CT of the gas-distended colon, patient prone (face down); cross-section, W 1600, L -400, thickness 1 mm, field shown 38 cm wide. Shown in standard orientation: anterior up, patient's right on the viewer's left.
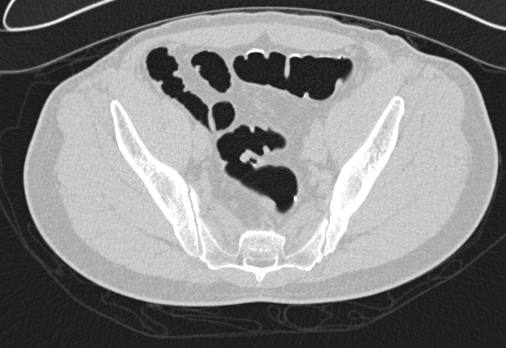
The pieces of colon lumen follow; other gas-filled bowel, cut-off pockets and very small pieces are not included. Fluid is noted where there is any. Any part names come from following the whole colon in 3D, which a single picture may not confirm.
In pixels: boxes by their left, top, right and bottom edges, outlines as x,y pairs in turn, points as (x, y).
Level: about 9 cm below the iliac crests. The open lumen of the colon shows in 2 places.
Sigmoid colon near the rectum, near the midline, at outline (241,126,247,127,251,133,255,132,255,127,270,131,283,139,281,147,276,146,271,150,264,144,261,154,245,148,238,159,244,164,248,162,255,171,271,166,286,168,293,174,296,191,286,209,279,210,270,196,248,186,227,171,229,162,222,158,217,142): 2.4 cm wide. Sigmoid colon, on the patient's left, at outline (253,48,263,50,267,54,265,59,272,52,283,55,285,79,290,75,290,55,293,53,316,59,343,55,351,65,344,77,335,80,332,92,326,97,314,98,308,91,299,96,269,83,247,81,237,74,234,68,236,57): 2.6 cm wide, 5% of it is fluid, contrast-tagged, about 480 HU, fluid at (l=243, t=48, r=267, b=57), (l=292, t=53, r=305, b=58) and (l=332, t=55, r=345, b=59).
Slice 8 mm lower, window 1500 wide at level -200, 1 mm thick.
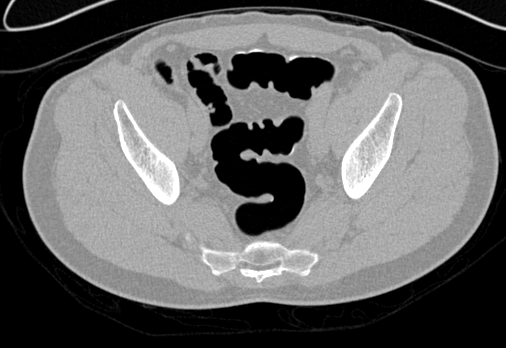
Colon lumen: 2 pieces.
Sigmoid colon near the rectum, across the midline, at outline (291,117,302,121,302,131,289,152,273,153,265,147,259,154,248,147,238,155,244,161,284,163,297,169,304,183,302,204,297,214,282,226,247,233,237,222,237,210,248,203,271,203,274,196,270,192,246,196,221,181,215,170,219,162,213,157,212,140,236,123,246,124,250,131,253,123,263,129,263,121,270,120,277,128): 2.6 cm wide. Sigmoid colon, near the midline, at outline (253,48,280,55,287,64,290,62,288,58,293,55,318,58,328,62,333,71,329,79,324,79,317,86,310,86,310,95,306,99,293,97,287,90,278,90,271,79,266,87,255,80,251,80,244,88,237,87,228,78,228,71,234,69,232,59,237,51): 2.4 cm wide, about 5% fluid, tagged (230 HU), up to 5 mm deep, fluid at (l=238, t=48, r=265, b=54) and (l=288, t=55, r=298, b=61).
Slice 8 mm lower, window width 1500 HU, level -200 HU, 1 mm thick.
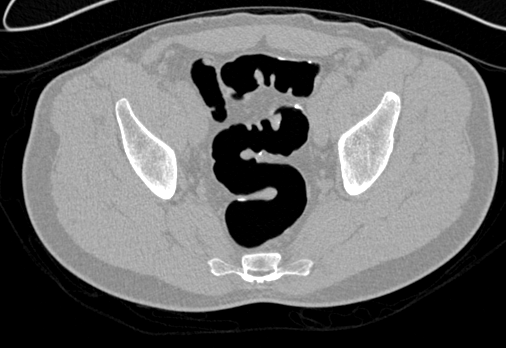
Colon lumen: 2 pieces.
Sigmoid colon near the rectum, across the midline, at outline (293,104,301,106,300,112,308,124,301,145,287,155,264,148,254,151,248,146,238,155,245,161,254,159,257,164,288,165,295,169,304,182,304,207,279,234,257,245,242,245,229,231,228,206,233,201,270,201,278,190,267,185,248,193,232,192,214,172,214,139,233,125,244,125,248,131,254,125,262,131,263,120,277,131,282,114,276,111): 3.3 cm wide, a little fluid, contrast-tagged, about 380 HU, up to 5 mm deep, fluid at (l=289, t=104, r=301, b=110). Sigmoid colon, across the midline, at outline (251,55,264,55,277,60,282,56,317,65,310,93,305,96,295,95,291,86,284,92,280,91,275,87,276,75,273,72,268,77,267,85,263,72,256,67,252,76,257,86,238,98,234,97,237,92,224,82,221,69,226,63): 2.1 cm wide, under 5% fluid, tagged bright, near 290 HU, up to 4 mm deep, fluid at (l=278, t=56, r=288, b=60).